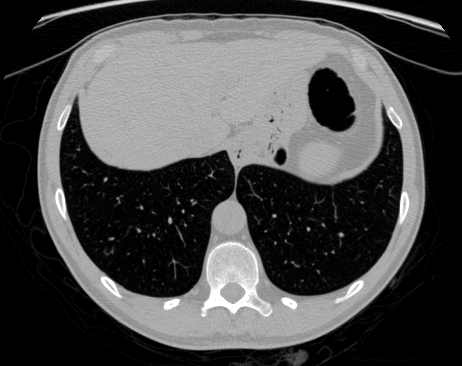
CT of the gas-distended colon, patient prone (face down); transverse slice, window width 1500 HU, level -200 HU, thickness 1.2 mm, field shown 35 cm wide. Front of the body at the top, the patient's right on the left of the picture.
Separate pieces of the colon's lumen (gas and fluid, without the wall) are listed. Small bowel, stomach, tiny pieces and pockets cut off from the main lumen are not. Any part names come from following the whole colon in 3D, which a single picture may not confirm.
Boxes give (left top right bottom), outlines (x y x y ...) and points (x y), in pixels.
The slice lies about 18 cm above the iliac crests. One piece of colon lumen.
1. Colon, on the patient's left: (308 69 354 130); 3.0 cm wide; gas-filled, no fluid.